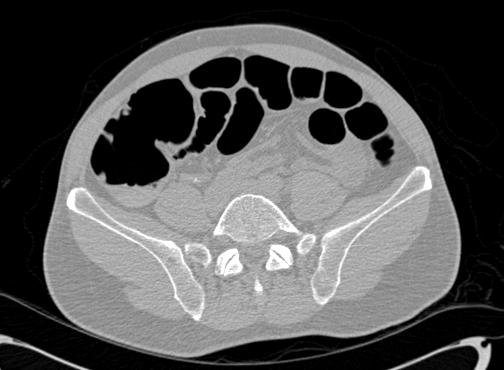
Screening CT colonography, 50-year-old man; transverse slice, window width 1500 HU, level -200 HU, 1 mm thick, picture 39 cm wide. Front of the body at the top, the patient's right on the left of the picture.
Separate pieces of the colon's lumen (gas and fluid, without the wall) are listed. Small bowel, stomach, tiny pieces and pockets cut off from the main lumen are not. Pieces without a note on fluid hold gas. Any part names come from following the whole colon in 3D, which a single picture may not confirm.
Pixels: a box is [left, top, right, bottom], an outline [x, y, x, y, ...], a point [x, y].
The fluid lies against the back wall of the bowel, so the patient is supine.
Level: about 4 cm below the top of the iliac crests. The open lumen of the colon shows in 3 places.
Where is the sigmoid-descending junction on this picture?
On the patient's left, [345, 103, 386, 139], 2.5 cm wide; on the patient's left, outline [385, 136, 392, 142, 389, 148, 390, 150, 392, 150, 392, 153, 387, 158, 387, 162, 384, 163, 377, 158, 377, 152, 374, 149, 372, 143], 1.2 cm wide.
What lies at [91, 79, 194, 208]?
Cecum near the ascending colon, 4.6 cm wide, about 10% fluid, untagged (70 HU), up to 23 mm deep, fluid at [110, 179, 161, 208].
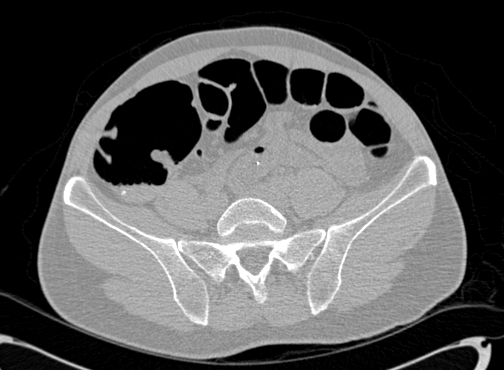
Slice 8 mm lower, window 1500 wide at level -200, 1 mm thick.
Colon lumen: 3 pieces.
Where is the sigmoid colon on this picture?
On the patient's left, [372, 147, 386, 156], 0.6 cm wide.
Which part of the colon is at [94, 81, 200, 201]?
Cecum near the ascending colon, 5.0 cm wide, fluid fills about 10%, untagged (70 HU), up to 16 mm deep, fluid at [114, 182, 164, 201].
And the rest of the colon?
Sigmoid-descending junction, on the patient's left, [349, 109, 389, 145], 2.4 cm wide.
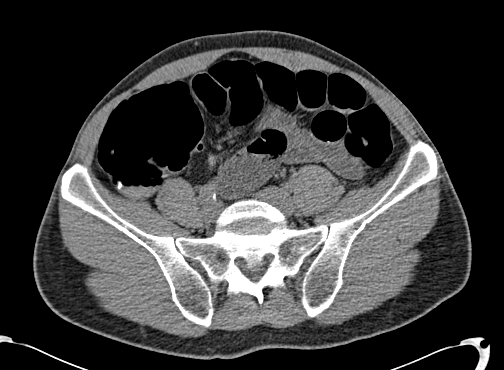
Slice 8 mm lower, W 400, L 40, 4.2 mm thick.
Colon lumen: 3 pieces.
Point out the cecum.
On the patient's right, outline [178, 82, 186, 86, 181, 96, 190, 97, 201, 119, 202, 132, 187, 149, 185, 163, 178, 169, 163, 165, 154, 153, 148, 156, 144, 163, 160, 173, 154, 176, 158, 182, 144, 196, 128, 192, 119, 184, 121, 177, 106, 170, 100, 161, 100, 156, 113, 159, 116, 155, 113, 145, 99, 146, 104, 130, 124, 101, 128, 103, 143, 92], 5.2 cm wide, fluid fills about 5%, not tagged, about 50 HU, up to 17 mm deep, fluid at [119, 175, 155, 196].
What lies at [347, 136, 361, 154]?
Sigmoid colon, 1.0 cm wide.
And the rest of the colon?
Sigmoid colon near the descending colon, on the patient's left, outline [372, 105, 383, 114, 387, 122, 387, 134, 390, 142, 389, 152, 383, 155, 377, 163, 371, 163, 364, 157, 365, 151, 371, 142, 370, 138, 363, 133, 353, 130, 349, 121, 352, 114, 364, 111], 2.1 cm wide.